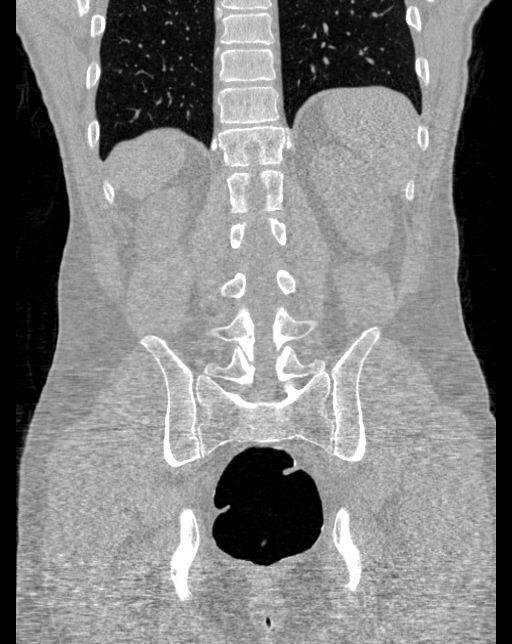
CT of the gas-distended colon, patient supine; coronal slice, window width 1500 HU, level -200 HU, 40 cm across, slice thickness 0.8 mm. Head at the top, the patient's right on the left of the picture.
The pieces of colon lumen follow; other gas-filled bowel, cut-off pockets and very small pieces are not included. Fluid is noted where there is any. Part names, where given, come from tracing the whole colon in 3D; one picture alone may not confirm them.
Positions are pixels; a box gives two corners and an outline is an SVG path.
One piece of colon lumen.
| Part | Side | Place | Width | Content |
| --- | --- | --- | --- | --- |
| rectum near the sigmoid colon | across the midline | x1=213 y1=447 x2=322 y2=564 | 6.6 cm | gas, with bright residue at its wall |